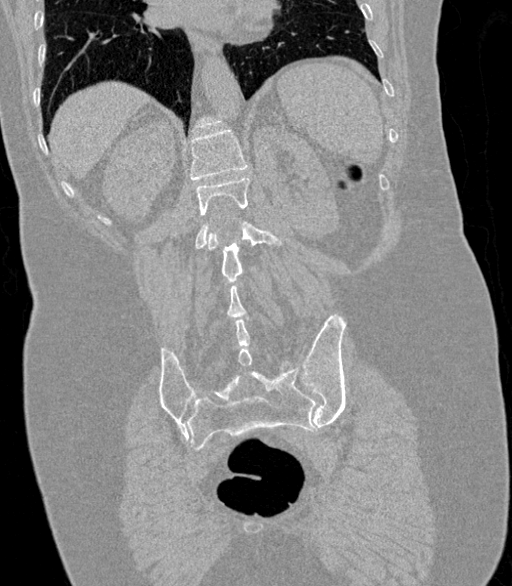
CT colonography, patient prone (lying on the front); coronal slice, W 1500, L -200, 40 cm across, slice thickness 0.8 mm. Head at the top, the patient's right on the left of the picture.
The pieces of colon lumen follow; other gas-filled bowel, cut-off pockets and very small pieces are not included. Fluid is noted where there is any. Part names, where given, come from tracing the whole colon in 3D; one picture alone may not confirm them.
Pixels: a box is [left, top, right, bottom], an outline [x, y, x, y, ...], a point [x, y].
The open lumen of the colon shows in 2 places.
| Part | Side | Place | Width |
| --- | --- | --- | --- |
| colonic loop | near the midline | [217, 440, 303, 516] | 3.2 cm |
| colonic loop | on the patient's left | [350, 166, 360, 178] | 0.7 cm |